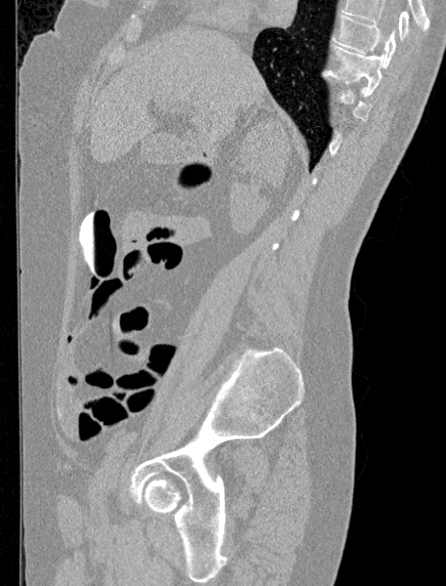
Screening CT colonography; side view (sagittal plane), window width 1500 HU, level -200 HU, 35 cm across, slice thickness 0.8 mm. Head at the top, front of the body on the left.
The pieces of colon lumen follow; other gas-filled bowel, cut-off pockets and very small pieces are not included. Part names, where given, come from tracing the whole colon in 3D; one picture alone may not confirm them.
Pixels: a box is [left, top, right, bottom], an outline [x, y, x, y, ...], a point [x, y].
Patient prone (face down): fluid settles along the front wall.
The plane lies 5 cm right of the midline. The open lumen of the colon shows in 3 places.
1. Colon: [79, 210, 115, 276]; 2.6 cm wide; fluid fills about 40%, contrast-tagged, about 730 HU, up to 14 mm deep, fluid at [79, 212, 96, 273].
2. Colon: [120, 342, 137, 353]; 0.8 cm wide; gas only.
3. Colon: [180, 165, 210, 185]; 1.5 cm wide; gas only.